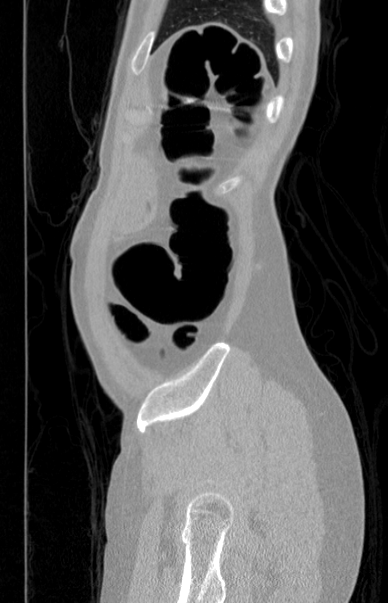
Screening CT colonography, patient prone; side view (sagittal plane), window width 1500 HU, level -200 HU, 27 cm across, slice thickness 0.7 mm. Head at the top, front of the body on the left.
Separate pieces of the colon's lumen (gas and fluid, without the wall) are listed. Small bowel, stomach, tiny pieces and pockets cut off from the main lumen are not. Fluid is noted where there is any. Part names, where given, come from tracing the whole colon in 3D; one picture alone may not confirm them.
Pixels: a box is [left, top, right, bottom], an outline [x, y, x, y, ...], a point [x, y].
The plane lies 11 cm left of the midline. The open lumen of the colon shows in 4 places.
1. Loop of colon: outline [192, 192, 225, 214, 226, 241, 231, 250, 227, 280, 218, 303, 203, 318, 160, 322, 141, 312, 122, 294, 113, 267, 129, 249, 143, 243, 155, 245, 164, 249, 173, 265, 172, 274, 180, 281, 183, 265, 170, 247, 170, 239, 179, 227, 172, 219, 171, 206, 173, 201]; 4.0 cm wide.
2. Loop of colon: [162, 96, 213, 158]; 2.8 cm wide.
3. Loop of colon: [166, 26, 261, 105]; 2.7 cm wide.
4. Loop of colon: [182, 172, 204, 182]; 0.7 cm wide.